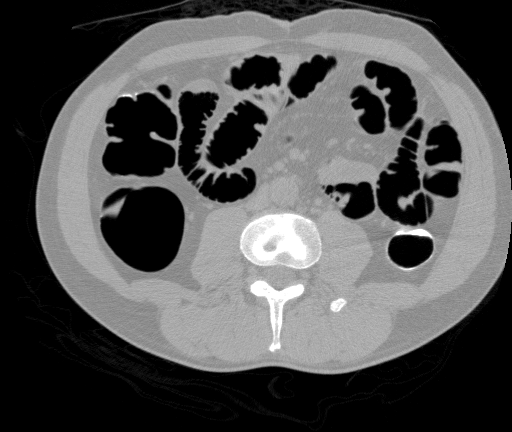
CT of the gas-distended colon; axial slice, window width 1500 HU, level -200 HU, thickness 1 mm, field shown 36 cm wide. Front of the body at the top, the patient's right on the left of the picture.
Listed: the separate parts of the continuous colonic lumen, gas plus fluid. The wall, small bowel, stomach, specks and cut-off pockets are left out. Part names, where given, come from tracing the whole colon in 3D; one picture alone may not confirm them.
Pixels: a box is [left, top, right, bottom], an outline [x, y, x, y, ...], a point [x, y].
The fluid lies against the anterior wall of the bowel, so the patient is prone.
The slice lies about 3 cm above the top of the iliac crests. 3 separate pieces of colon lumen.
1. Ascending colon, on the patient's right: [101, 187, 183, 271]; 4.8 cm wide; filled with gas.
2. Transverse colon, on the patient's right: [103, 93, 176, 175]; 2.8 cm wide; filled with gas.
3. Descending colon, on the patient's left: [389, 229, 432, 266]; 2.5 cm wide; fluid fills about 20%, tagged bright, near 950 HU, up to 8 mm deep, fluid at [395, 229, 431, 239].